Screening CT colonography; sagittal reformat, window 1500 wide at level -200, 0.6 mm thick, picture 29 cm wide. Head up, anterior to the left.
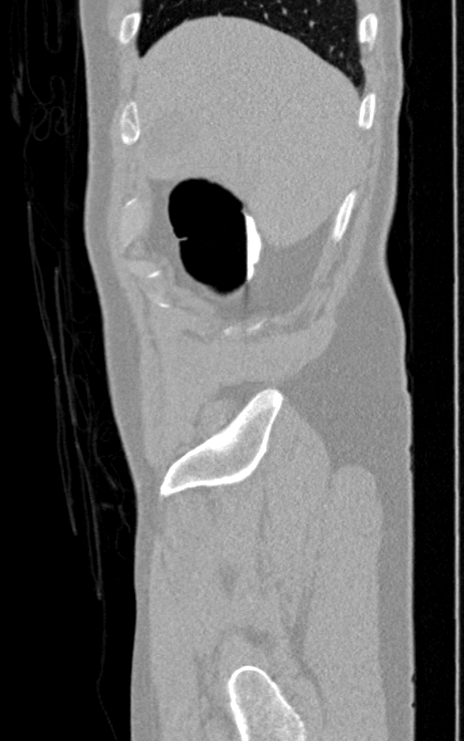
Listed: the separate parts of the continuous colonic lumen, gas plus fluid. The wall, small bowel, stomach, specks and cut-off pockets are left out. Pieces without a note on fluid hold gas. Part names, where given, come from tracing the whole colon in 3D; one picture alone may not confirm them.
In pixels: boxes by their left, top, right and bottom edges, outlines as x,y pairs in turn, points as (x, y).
Position: supine (face up), as the fluid layers on the back side.
The plane lies 12 cm right of the midline. The open lumen of the colon shows in one place.
1. Colon: (l=169, t=180, r=260, b=292); 4.5 cm wide; about 10% fluid, tagged bright, near 820 HU, up to 11 mm deep, fluid at (l=243, t=213, r=260, b=278).